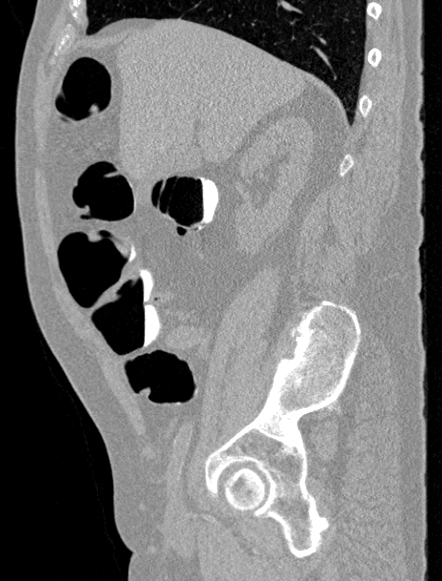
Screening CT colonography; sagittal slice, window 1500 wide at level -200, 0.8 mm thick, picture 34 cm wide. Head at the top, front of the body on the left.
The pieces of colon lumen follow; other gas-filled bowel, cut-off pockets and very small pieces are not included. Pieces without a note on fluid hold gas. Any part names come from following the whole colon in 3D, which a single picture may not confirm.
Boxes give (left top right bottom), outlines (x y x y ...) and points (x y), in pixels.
The fluid lies against the posterior wall of the bowel, so the patient is supine (face up).
The plane lies 7 cm right of the midline. Colon lumen: 7 pieces.
1. Transverse colon: (56 58 110 119); 3.3 cm wide.
2. Cecum: outline (100 231 109 233 106 237 126 261 117 280 102 291 90 306 84 307 69 290 60 268 58 250 69 234 83 233 89 242 96 243 104 237); 4.0 cm wide.
3. Transverse colon: (73 162 132 220); 3.2 cm wide.
4. Cecum: outline (142 274 148 274 152 282 145 304 155 310 158 332 144 347 119 354 107 342 92 316 98 309 115 302 121 296 118 291 122 286 129 281 130 286 134 286); 3.9 cm wide; 25% of it is fluid, tagged bright, near 840 HU, up to 14 mm deep, fluid at (141 274 159 347).
5. Sigmoid colon: (125 350 194 402); 3.2 cm wide.
6. Hepatic flexure: (152 181 161 205); 0.6 cm wide.
7. Hepatic flexure: (160 177 217 225); 3.3 cm wide; about 25% fluid, contrast-tagged, about 840 HU, up to 14 mm deep, fluid at (200 179 217 223).